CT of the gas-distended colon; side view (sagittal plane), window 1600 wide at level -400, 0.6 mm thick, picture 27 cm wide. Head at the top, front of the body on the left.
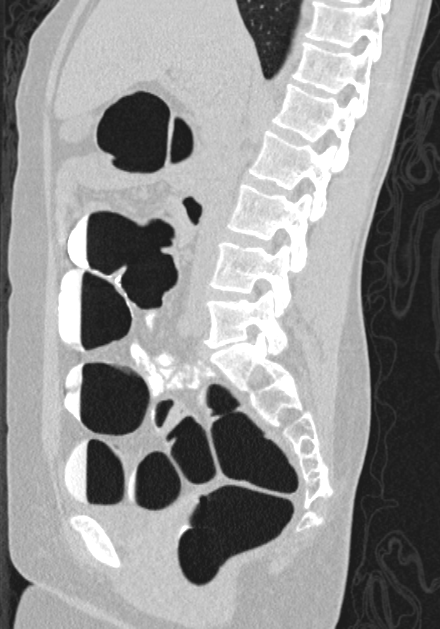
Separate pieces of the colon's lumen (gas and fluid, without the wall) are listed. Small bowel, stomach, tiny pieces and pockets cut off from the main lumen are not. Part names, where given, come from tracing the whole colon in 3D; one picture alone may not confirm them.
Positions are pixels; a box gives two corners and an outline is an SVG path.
The fluid lies against the front wall of the bowel, so the patient is prone (face down).
The plane lies 2 cm right of the midline. 10 separate pieces of colon lumen.
1. Transverse colon and cecum, joined on this picture: x1=58 y1=212 x2=176 y2=349; 4.0 cm wide; fluid fills about 25%, tagged bright, near 580 HU, up to 20 mm deep, fluid at x1=58 y1=212 x2=90 y2=349.
2. Transverse colon: x1=64 y1=363 x2=148 y2=433; 4.0 cm wide; fluid fills about 15%, tagged (520 HU), up to 13 mm deep, fluid at x1=64 y1=365 x2=84 y2=420.
3. Sigmoid colon: x1=67 y1=439 x2=123 y2=503; 3.0 cm wide; about 30% fluid, tagged (360 HU), up to 14 mm deep, fluid at x1=67 y1=443 x2=89 y2=502.
4. Transverse colon near the right colic (hepatic) flexure: x1=97 y1=92 x2=169 y2=171; 4.0 cm wide; no fluid.
5. Sigmoid colon: x1=129 y1=452 x2=179 y2=508; 2.6 cm wide; under 5% fluid, tagged bright, near 360 HU, up to 4 mm deep, fluid at x1=130 y1=472 x2=136 y2=482.
6. Sigmoid colon: x1=149 y1=400 x2=172 y2=427; 0.9 cm wide; fluid fills about 30%, up to 6 mm deep, fluid at x1=149 y1=412 x2=157 y2=427.
7. Sigmoid colon: outline M186 417L192 418L200 426L212 459L214 472L212 477L203 482H192L188 479L172 455V447L177 438H168V434Z; 2.2 cm wide; filled with gas.
8. Transverse colon running into the right colic (hepatic) flexure: x1=171 y1=118 x2=192 y2=161; 1.2 cm wide; gas-filled, no fluid.
9. Rectum: outline M222 486H238L287 499L292 513L276 536L233 553L218 566L212 578L194 583L180 563V540L194 527L191 520L201 496L208 499L210 493Z; 4.0 cm wide; gas-filled; some tagged residue lies along the wall.
10. Rectosigmoid region: outline M212 384L222 387L236 400L233 413H243L261 431L263 438L278 447L295 473L296 489L292 492L268 489L223 472L212 428L224 415L213 414L208 403L199 401L204 389L209 391Z; 3.1 cm wide; a little fluid, up to 6 mm deep, fluid at x1=199 y1=389 x2=208 y2=404.